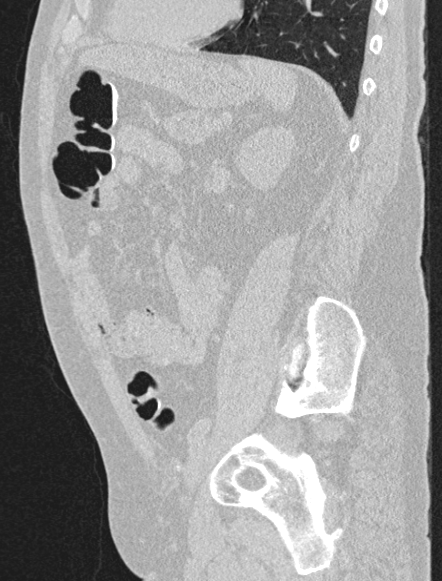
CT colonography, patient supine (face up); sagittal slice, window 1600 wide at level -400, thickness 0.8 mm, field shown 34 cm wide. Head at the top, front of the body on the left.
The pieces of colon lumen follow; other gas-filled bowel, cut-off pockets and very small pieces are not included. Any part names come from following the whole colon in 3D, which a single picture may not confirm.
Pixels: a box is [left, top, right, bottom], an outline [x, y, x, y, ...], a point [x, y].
The plane lies 6 cm left of the midline. The open lumen of the colon shows in 5 places.
| Part | Place | Width | Content |
| --- | --- | --- | --- |
| transverse colon | outline [66, 142, 73, 143, 80, 151, 112, 154, 114, 158, 114, 166, 106, 173, 103, 174, 98, 167, 94, 167, 98, 179, 93, 185, 86, 186, 86, 190, 66, 184, 67, 187, 80, 194, 74, 198, 68, 197, 60, 188, 60, 181, 53, 166, 53, 161, 59, 153, 58, 147] | 2.8 cm | under 5% fluid, tagged bright, near 610 HU, up to 4 mm deep, fluid at [110, 155, 114, 164] |
| transverse colon near the splenic flexure | [70, 71, 117, 149] | 2.9 cm | fluid fills about 5%, tagged bright, near 880 HU, up to 5 mm deep, fluid at [111, 87, 117, 107] and [110, 138, 114, 149] |
| sigmoid colon | outline [140, 372, 148, 374, 153, 380, 154, 386, 149, 385, 146, 388, 145, 392, 139, 395, 135, 395, 128, 391, 128, 385] | 1.2 cm | filled with gas |
| sigmoid colon | [137, 399, 156, 419] | 1.0 cm | gas only |
| sigmoid colon | [156, 409, 173, 427] | 0.9 cm | gas only |